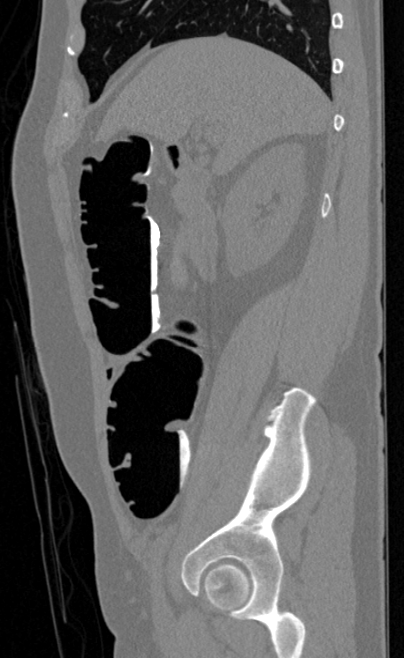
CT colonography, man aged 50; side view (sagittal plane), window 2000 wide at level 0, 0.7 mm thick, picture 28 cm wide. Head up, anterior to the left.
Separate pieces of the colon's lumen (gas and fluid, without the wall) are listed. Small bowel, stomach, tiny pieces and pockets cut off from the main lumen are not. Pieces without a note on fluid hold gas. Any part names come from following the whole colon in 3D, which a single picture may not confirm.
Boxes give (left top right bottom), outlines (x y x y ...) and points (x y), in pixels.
Patient supine (face up): fluid settles along the back wall.
The plane lies 6 cm right of the midline. The open lumen of the colon shows in 3 places.
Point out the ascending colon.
(178 323 194 332), 0.6 cm wide.
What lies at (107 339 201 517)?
Cecum near the ascending colon, 4.6 cm wide, 5% of it is fluid, contrast-tagged, about 860 HU, up to 10 mm deep, fluid at (177 430 190 492).
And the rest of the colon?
Transverse colon running into the right colic (hepatic) flexure, (80 136 159 353), 4.2 cm wide, about 10% fluid, tagged (1360 HU), up to 10 mm deep, fluid at (145 158 152 172) and (145 216 159 332).